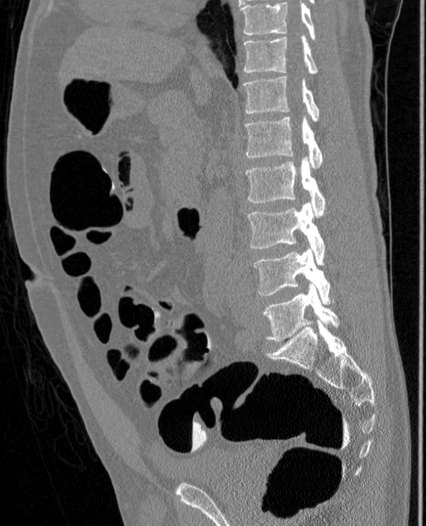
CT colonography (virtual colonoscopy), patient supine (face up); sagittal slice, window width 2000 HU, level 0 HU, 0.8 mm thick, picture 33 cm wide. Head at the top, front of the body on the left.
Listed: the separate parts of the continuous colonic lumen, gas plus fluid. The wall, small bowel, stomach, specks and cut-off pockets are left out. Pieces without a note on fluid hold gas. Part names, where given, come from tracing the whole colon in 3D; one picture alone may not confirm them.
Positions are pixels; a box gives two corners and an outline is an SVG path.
The plane lies 1 cm right of the midline. 6 separate pieces of colon lumen.
Transverse colon at x1=50 y1=151 x2=122 y2=229: 4.5 cm wide, gas, with bright residue at its wall. Sigmoid colon at x1=141 y1=381 x2=160 y2=403: 1.4 cm wide. Cecum at x1=149 y1=336 x2=175 y2=359: 1.4 cm wide. Sigmoid colon near the rectum at outline M235 362H250L257 371L252 382L236 397L232 409L245 402L264 375H298L327 395L343 413L349 433L346 445L337 448L309 442L304 430L287 438L228 439L221 429L223 403L215 395L209 399L214 414L211 427L198 410L192 414L206 434L202 444L194 451H180L167 445L158 424L164 407L194 385L201 388L220 369Z: 4.7 cm wide, about 5% fluid, tagged (820 HU), up to 14 mm deep, fluid at x1=341 y1=413 x2=349 y2=446 and x1=189 y1=419 x2=206 y2=451. Sigmoid colon at outline M189 314L196 316L203 324L202 326L195 327L193 332L195 334L202 333L205 336H208L210 341V350L205 351L200 356L202 357L201 359L186 358L189 343L186 339V333L184 332V325L186 316Z: 1.5 cm wide, 5% of it is fluid, contrast-tagged, about 590 HU, up to 5 mm deep, fluid at x1=206 y1=337 x2=211 y2=350. Rectum at x1=262 y1=448 x2=345 y2=517: 4.4 cm wide, a little fluid, contrast-tagged, about 370 HU, up to 4 mm deep, fluid at x1=341 y1=464 x2=345 y2=479.